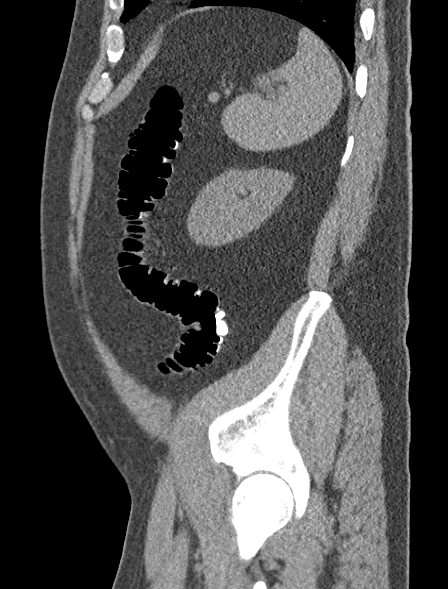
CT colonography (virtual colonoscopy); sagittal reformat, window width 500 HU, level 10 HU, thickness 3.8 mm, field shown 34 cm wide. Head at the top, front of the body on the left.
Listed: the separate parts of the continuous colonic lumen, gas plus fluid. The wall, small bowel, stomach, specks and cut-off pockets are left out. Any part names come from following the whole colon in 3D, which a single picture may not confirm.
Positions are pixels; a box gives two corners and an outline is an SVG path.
Patient supine (lying on the back): fluid settles along the posterior wall.
The plane lies 9 cm left of the midline. The open lumen of the colon shows in 4 places.
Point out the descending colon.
Outline M163 88L180 100L181 106L169 109L180 114L176 130L181 138L173 137L174 145L167 147L173 156H159V163L170 168L168 174L155 176L165 182L163 194L141 200L150 208L123 214L119 203L131 199L119 194L126 191L120 174L131 170L122 162L127 155L137 156L131 152L139 149L129 141L138 136L136 130H144L140 125L149 112L163 109L152 105Z, 2.3 cm wide, filled with gas; x1=119 y1=253 x2=138 y2=265, 0.8 cm wide, filled with gas; descending colon near the sigmoid colon, outline M135 266L145 267L149 276L153 270L163 274L164 286L170 281L177 288L181 282L193 284V298L212 293L227 331L210 341L215 349L204 352L210 357L207 362L185 365L175 355L187 345L184 335L203 331L202 322L185 323L180 312L161 308L154 299H140L120 273Z, 1.9 cm wide, 5% of it is fluid, tagged bright, near 920 HU, up to 11 mm deep, fluid at x1=213 y1=308 x2=227 y2=335; x1=126 y1=239 x2=139 y2=249, 0.7 cm wide, gas-filled, no fluid.